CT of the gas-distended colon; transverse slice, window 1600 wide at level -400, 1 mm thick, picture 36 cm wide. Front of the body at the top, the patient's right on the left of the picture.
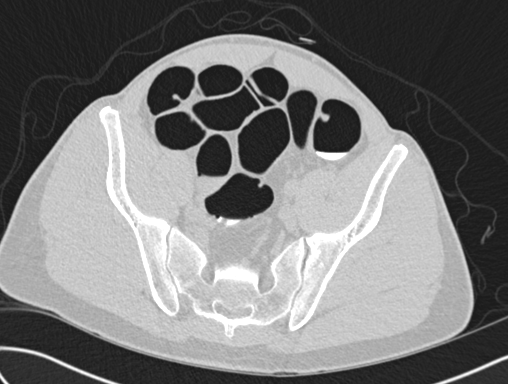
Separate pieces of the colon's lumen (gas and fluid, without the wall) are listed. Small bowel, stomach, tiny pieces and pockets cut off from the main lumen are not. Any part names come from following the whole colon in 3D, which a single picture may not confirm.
In pixels: boxes by their left, top, right and bottom edges, outlines as x,y pairs in turn, points as (x, y).
Position: supine (lying on the back), as the fluid layers on the back side.
The slice lies about 8 cm below the top of the iliac crests. Colon lumen: 3 pieces.
Sigmoid colon, near the midline, at (l=205, t=174, r=272, b=217): 2.9 cm wide, gas, with bright residue at its wall. Sigmoid colon, near the midline, at (l=238, t=109, r=289, b=172): 3.0 cm wide, gas-filled, no fluid. Sigmoid colon, on the patient's left, at (l=314, t=100, r=359, b=159): 2.6 cm wide, 10% of it is fluid, contrast-tagged, about 730 HU, up to 7 mm deep, fluid at (l=316, t=150, r=346, b=159).